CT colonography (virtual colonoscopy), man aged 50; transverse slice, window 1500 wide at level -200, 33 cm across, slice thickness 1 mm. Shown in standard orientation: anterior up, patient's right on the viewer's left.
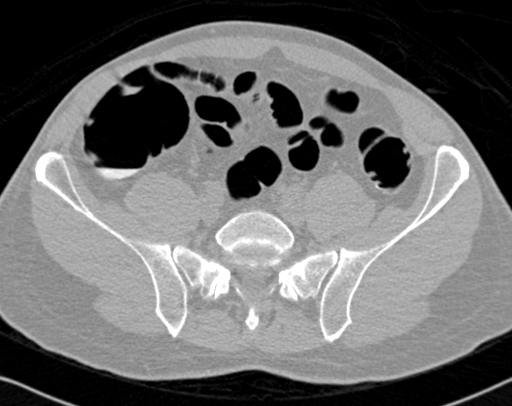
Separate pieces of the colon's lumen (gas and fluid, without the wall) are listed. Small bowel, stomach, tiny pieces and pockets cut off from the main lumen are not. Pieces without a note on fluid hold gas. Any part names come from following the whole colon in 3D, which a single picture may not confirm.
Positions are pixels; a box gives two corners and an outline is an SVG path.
The fluid lies against the posterior wall of the bowel, so the patient is supine (lying on the back).
Height: about 4 cm below the top of the iliac crests. The open lumen of the colon shows in 6 places.
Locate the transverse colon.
On the patient's left, outline M315 118H322L327 124L334 125L340 133L339 144L327 145L323 143L321 135L325 129V126H312L310 122Z, 1.1 cm wide; on the patient's left, x1=328 y1=91 x2=357 y2=111, 1.2 cm wide.
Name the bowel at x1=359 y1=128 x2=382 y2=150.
Junction of the sigmoid and descending colon, 0.8 cm wide.
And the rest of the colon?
Cecum near the ascending colon, on the patient's right, outline M142 67L155 80L172 85L183 96L188 110L187 126L176 143L167 147L162 143L155 155L149 152L134 173L106 177L97 169L101 158L85 149L84 126L95 121L91 113L113 87H119L123 97L135 95L144 87L124 80Z, 4.2 cm wide, 5% of it is fluid, contrast-tagged, about 400 HU, up to 8 mm deep, fluid at x1=97 y1=165 x2=139 y2=177.
Sigmoid colon, near the midline, outline M260 147L269 149L277 157L280 170L275 179L268 185L258 179L259 190L256 194L235 198L228 186V171L235 164L242 162L250 152Z, 2.0 cm wide.
Junction of the sigmoid and descending colon, on the patient's left, x1=364 y1=137 x2=408 y2=186, 2.2 cm wide.